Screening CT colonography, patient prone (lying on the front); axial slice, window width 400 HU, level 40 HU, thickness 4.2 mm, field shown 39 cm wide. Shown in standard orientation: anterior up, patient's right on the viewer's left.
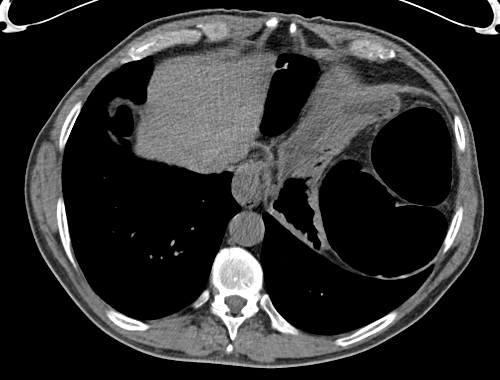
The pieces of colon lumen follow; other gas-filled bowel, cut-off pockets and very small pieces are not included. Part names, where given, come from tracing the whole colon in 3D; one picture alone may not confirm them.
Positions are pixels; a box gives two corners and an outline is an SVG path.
Level: about 21 cm above the iliac crests. 3 separate pieces of colon lumen.
1. Colon, on the patient's right: x1=113 y1=108 x2=130 y2=134; 1.4 cm wide; gas only.
2. Colon, on the patient's left: outline M345 163L356 168L344 170L339 177L368 175L392 199L393 209L429 208L443 218L444 233L426 262L398 274L370 273L347 262L334 249L325 228L320 197L325 179Z; 5.6 cm wide; gas only.
3. Colon, on the patient's left: x1=372 y1=108 x2=449 y2=204; 5.9 cm wide; filled with gas.